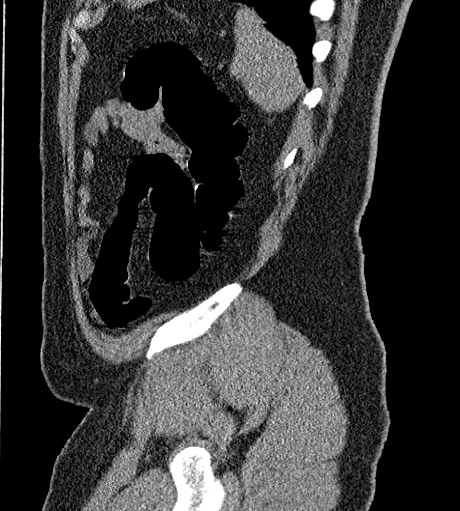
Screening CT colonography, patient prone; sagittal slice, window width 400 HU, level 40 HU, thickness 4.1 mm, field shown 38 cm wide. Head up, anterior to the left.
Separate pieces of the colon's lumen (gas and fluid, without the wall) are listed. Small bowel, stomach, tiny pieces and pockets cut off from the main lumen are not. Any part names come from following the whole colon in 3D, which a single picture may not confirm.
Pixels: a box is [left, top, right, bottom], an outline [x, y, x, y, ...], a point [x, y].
The plane lies 12 cm left of the midline. Colon lumen: 2 pieces.
Sigmoid colon near the descending colon at outline [157, 155, 170, 159, 190, 186, 192, 212, 197, 213, 203, 224, 195, 242, 198, 265, 177, 279, 168, 279, 155, 269, 150, 256, 158, 210, 152, 201, 155, 186, 149, 184, 130, 208, 132, 226, 128, 231, 126, 277, 121, 283, 127, 287, 128, 296, 119, 302, 127, 306, 138, 298, 146, 301, 147, 306, 128, 320, 112, 324, 97, 310, 90, 295, 91, 284, 109, 231, 124, 215, 129, 166, 139, 158]: 3.8 cm wide, gas only. Descending colon running into the left colic (splenic) flexure at outline [165, 43, 185, 48, 194, 56, 195, 69, 236, 108, 236, 118, 230, 126, 240, 125, 246, 132, 239, 153, 228, 157, 236, 166, 241, 193, 228, 210, 220, 213, 227, 216, 214, 229, 208, 226, 211, 220, 196, 206, 198, 187, 207, 183, 198, 181, 190, 170, 192, 146, 166, 117, 169, 116, 163, 101, 164, 85, 158, 85, 155, 101, 144, 108, 135, 106, 123, 92, 127, 67, 134, 56]: 4.8 cm wide, gas, with bright residue at its wall.